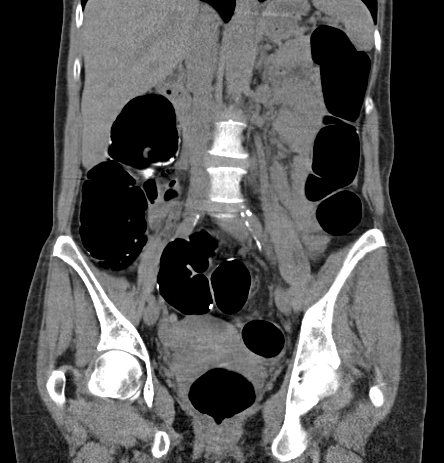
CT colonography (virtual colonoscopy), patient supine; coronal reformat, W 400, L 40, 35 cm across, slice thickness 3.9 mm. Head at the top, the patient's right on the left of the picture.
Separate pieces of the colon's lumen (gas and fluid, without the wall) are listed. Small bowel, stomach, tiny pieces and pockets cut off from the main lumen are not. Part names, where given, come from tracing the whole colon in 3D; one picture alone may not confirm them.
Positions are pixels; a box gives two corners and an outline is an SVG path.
9 separate pieces of colon lumen.
1. Ascending colon, on the patient's right: x1=80 y1=162 x2=145 y2=257; 3.7 cm wide; gas only.
2. Right colic (hepatic) flexure, on the patient's right: x1=112 y1=95 x2=180 y2=164; 3.5 cm wide; a trace of fluid.
3. Sigmoid colon, on the patient's right: x1=158 y1=235 x2=211 y2=312; 2.5 cm wide; gas only.
4. Rectum, near the midline: x1=190 y1=370 x2=252 y2=420; 3.5 cm wide; no fluid.
5. Sigmoid colon, near the midline: x1=212 y1=260 x2=249 y2=311; 2.8 cm wide; no fluid.
6. Sigmoid colon, on the patient's left: x1=243 y1=322 x2=277 y2=355; 2.3 cm wide; gas-filled, no fluid.
7. Descending colon, on the patient's left: x1=307 y1=125 x2=357 y2=199; 3.4 cm wide; no fluid.
8. Descending colon running into the left colic (splenic) flexure, on the patient's left: x1=312 y1=27 x2=369 y2=119; 3.5 cm wide; gas only.
9. Descending colon, on the patient's left: x1=318 y1=193 x2=360 y2=234; 2.8 cm wide; no fluid.